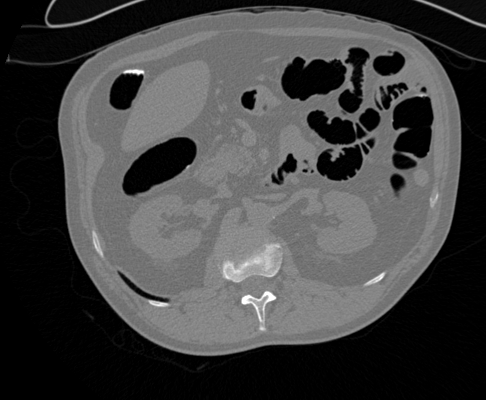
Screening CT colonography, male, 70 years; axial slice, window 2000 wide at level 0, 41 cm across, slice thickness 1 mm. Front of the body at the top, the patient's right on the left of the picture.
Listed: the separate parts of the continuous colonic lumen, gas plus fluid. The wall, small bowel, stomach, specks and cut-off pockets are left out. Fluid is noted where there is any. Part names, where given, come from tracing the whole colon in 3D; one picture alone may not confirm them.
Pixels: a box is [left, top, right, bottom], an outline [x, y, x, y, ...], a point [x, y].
Patient prone: fluid settles along the front wall.
Height: about 10 cm above the iliac crests. Colon lumen: 6 pieces.
1. Transverse colon, on the patient's right: [110, 69, 143, 108]; 2.1 cm wide; 15% of it is fluid, tagged (820 HU), up to 6 mm deep, fluid at [123, 69, 143, 75].
2. Right colic (hepatic) flexure, on the patient's right: outline [174, 138, 187, 138, 194, 143, 195, 154, 191, 162, 172, 177, 155, 183, 146, 190, 133, 194, 126, 193, 123, 188, 124, 177, 133, 163, 149, 149]; 3.0 cm wide.
3. Transverse colon, on the patient's left: [282, 57, 345, 99]; 2.7 cm wide.
4. Descending colon, on the patient's left: [391, 175, 403, 189]; 0.9 cm wide.
5. Descending colon, on the patient's left: [393, 94, 432, 157]; 2.6 cm wide.
6. Descending colon, on the patient's left: [393, 154, 415, 168]; 1.1 cm wide.